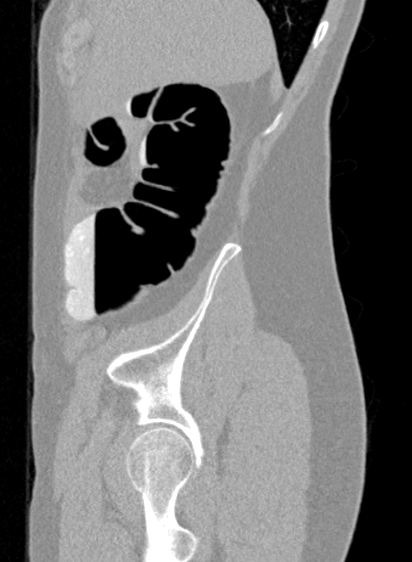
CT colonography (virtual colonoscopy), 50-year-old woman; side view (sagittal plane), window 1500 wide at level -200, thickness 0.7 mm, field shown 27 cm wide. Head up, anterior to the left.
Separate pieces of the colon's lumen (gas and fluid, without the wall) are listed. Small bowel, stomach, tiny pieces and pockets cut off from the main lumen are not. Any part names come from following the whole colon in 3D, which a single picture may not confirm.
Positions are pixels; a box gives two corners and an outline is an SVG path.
The fluid lies against the anterior wall of the bowel, so the patient is prone (face down).
The plane lies 11 cm right of the midline. Colon lumen: 2 pieces.
Stretch from the ascending colon to the cecum at outline M175 84L213 91L229 127L215 190L200 222L189 229L192 250L180 268L167 262L165 279L139 284L120 306L70 315L64 270L74 227L115 208L131 232L143 235L145 229L124 209L131 202L180 217L134 196L139 182L174 191L143 178L144 169L160 167L141 166L140 152L155 125L167 124L176 133L175 123L196 126L186 119L196 106L176 118L154 119L165 86Z: 5.3 cm wide, 15% of it is fluid, tagged bright, near 350 HU, up to 22 mm deep, fluid at x1=140 y1=142 x2=148 y2=166 and x1=64 y1=215 x2=97 y2=315. Hepatic flexure at outline M154 90H156L151 97L145 115L141 117L133 115L132 101L134 97L142 94H148L149 92Z: 1.1 cm wide, gas-filled; some tagged residue lies along the wall.